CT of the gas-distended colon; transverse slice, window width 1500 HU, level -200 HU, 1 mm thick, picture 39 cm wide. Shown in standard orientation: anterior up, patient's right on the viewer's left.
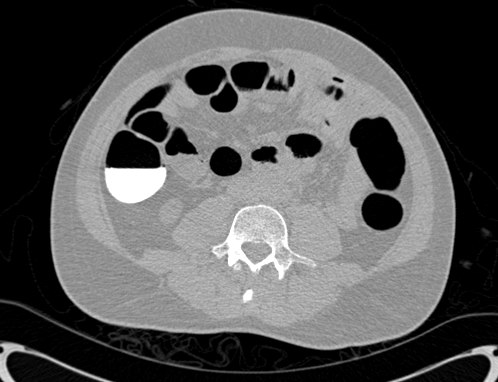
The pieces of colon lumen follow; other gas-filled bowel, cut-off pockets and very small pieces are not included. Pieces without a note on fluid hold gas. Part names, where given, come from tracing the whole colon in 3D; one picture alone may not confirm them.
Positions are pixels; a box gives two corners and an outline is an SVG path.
The fluid lies against the back wall of the bowel, so the patient is supine (lying on the back).
Level: about 2 cm above the top of the iliac crests. Colon lumen: 3 pieces.
1. Colon, on the patient's right: x1=106 y1=131 x2=164 y2=203; 4.3 cm wide; fluid fills about 55%, tagged bright, near 830 HU, up to 30 mm deep, fluid at x1=106 y1=165 x2=164 y2=203.
2. Colon, on the patient's left: x1=350 y1=118 x2=404 y2=189; 3.2 cm wide.
3. Colon, on the patient's left: x1=362 y1=193 x2=401 y2=229; 2.7 cm wide.
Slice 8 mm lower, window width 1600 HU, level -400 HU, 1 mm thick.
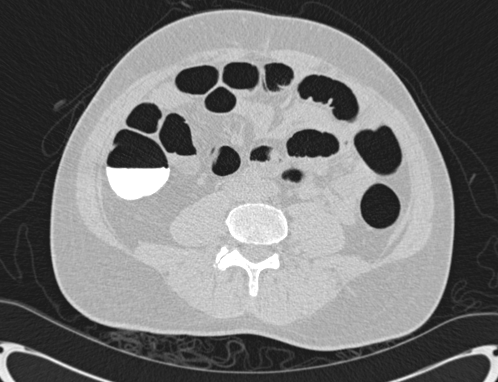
Colon lumen: 4 pieces.
1. Colon, on the patient's right: x1=107 y1=130 x2=168 y2=199; 4.6 cm wide; about 50% fluid, tagged (840 HU), up to 27 mm deep, fluid at x1=108 y1=165 x2=168 y2=199.
2. Colon, on the patient's left: x1=283 y1=170 x2=301 y2=181; 0.9 cm wide.
3. Colon, on the patient's left: x1=355 y1=126 x2=400 y2=173; 2.9 cm wide.
4. Colon, on the patient's left: x1=361 y1=184 x2=399 y2=227; 3.0 cm wide.
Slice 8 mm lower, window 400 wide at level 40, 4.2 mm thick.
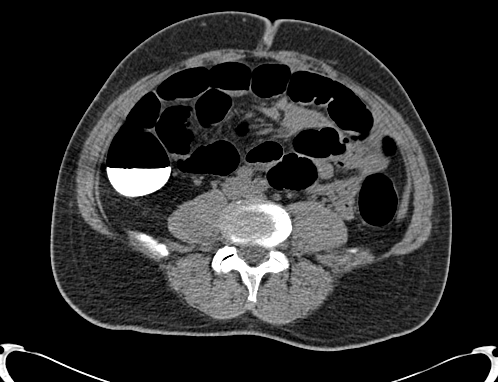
The open lumen of the colon shows in 3 places.
1. Colon, on the patient's right: x1=108 y1=133 x2=169 y2=196; 4.7 cm wide; 45% of it is fluid, tagged (870 HU), up to 25 mm deep, fluid at x1=108 y1=165 x2=169 y2=196.
2. Colon, on the patient's left: x1=268 y1=154 x2=315 y2=188; 2.4 cm wide.
3. Colon, on the patient's left: x1=360 y1=175 x2=395 y2=224; 2.8 cm wide.